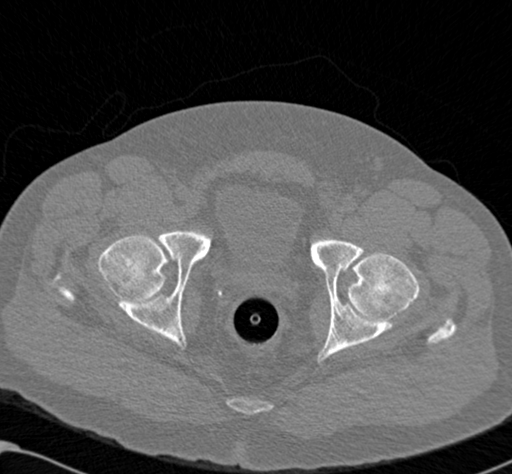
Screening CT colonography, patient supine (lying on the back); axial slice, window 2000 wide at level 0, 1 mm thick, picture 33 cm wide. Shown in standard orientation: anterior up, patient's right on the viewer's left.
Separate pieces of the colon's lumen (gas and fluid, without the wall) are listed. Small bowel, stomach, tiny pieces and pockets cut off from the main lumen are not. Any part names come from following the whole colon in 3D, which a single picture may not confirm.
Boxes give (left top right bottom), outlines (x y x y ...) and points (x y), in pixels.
The slice lies about 13 cm below the iliac crests. One piece of colon lumen.
1. Rectum, near the midline: (234 299 277 340); 2.7 cm wide; gas-filled, no fluid.